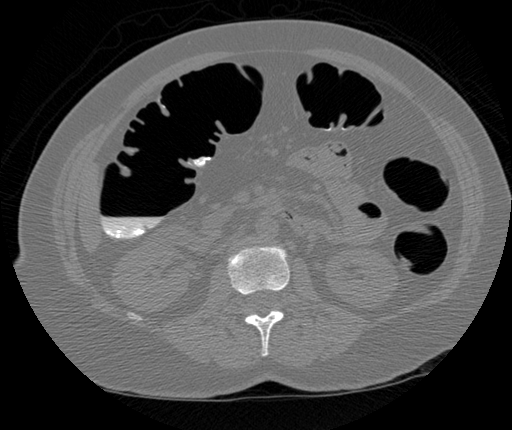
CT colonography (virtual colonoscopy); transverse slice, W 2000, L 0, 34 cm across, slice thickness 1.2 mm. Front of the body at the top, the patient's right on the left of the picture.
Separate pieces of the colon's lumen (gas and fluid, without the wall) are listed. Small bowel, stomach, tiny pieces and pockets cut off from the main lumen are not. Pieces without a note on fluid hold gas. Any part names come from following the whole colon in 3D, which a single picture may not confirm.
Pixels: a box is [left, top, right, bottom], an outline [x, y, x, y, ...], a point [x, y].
Position: supine (face up), as the fluid layers on the posterior side.
Height: about 7 cm above the iliac crests. Colon lumen: 4 pieces.
| Part | Side | Place | Width | Content |
| --- | --- | --- | --- | --- |
| stretch from the transverse colon to the ascending colon | on the patient's right | outline [225, 63, 252, 84, 244, 66, 261, 77, 261, 101, 250, 126, 230, 133, 216, 119, 220, 132, 212, 133, 218, 140, 207, 139, 214, 145, 211, 159, 195, 165, 190, 156, 177, 158, 195, 172, 183, 178, 194, 185, 191, 196, 140, 235, 108, 235, 101, 222, 106, 171, 114, 163, 129, 177, 132, 170, 118, 156, 140, 150, 124, 144, 127, 131, 136, 131, 130, 123, 144, 125, 137, 114, 150, 103, 169, 117, 161, 102, 166, 85, 176, 80, 182, 87, 182, 76] | 3.9 cm | about 10% fluid, tagged (520 HU), up to 17 mm deep, fluid at [190, 156, 211, 165] and [101, 214, 164, 238] |
| transverse colon | on the patient's left | [297, 63, 380, 127] | 2.9 cm | gas |
| transverse colon near the left colic (splenic) flexure | on the patient's left | [384, 158, 447, 210] | 2.9 cm | gas |
| descending colon near the left colic (splenic) flexure | on the patient's left | [395, 226, 446, 273] | 2.2 cm | gas |